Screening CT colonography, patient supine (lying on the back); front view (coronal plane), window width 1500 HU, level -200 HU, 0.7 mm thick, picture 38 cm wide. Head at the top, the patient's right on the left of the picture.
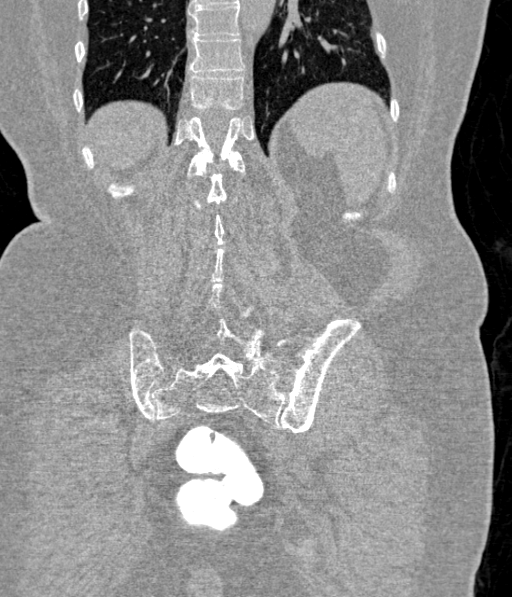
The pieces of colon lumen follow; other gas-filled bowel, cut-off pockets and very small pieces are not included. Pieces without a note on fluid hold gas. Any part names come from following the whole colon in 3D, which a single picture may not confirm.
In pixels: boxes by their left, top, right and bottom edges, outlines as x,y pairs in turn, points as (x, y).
The open lumen of the colon shows in one place.
1. Colonic loop: (l=176, t=426, r=263, b=529); 3.4 cm wide; fluid-filled, almost no gas, tagged (830 HU).